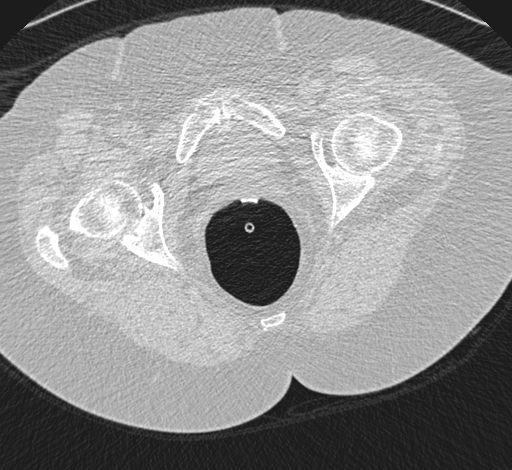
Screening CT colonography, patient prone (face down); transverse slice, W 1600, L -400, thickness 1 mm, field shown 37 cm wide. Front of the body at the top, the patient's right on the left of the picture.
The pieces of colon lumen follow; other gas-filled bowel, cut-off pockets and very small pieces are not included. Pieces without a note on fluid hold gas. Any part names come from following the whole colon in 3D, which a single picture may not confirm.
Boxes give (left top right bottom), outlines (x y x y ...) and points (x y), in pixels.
Level: about 14 cm below the iliac crests. One piece of colon lumen.
1. Rectum, near the midline: (205 200 299 305); 6.5 cm wide; gas-filled; some tagged residue lies along the wall.